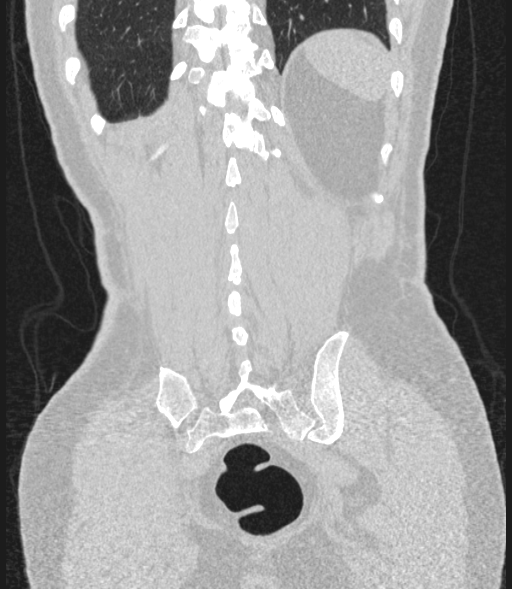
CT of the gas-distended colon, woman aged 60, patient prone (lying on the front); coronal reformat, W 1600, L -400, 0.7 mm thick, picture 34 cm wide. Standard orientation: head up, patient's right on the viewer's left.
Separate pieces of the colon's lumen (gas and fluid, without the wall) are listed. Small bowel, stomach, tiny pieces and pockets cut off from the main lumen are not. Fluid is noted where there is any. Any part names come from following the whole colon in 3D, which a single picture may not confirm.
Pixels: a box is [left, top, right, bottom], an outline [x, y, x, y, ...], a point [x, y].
Colon lumen: one piece.
Rectum near the sigmoid colon, near the midline, at outline [243, 444, 252, 444, 268, 454, 267, 460, 253, 467, 254, 472, 269, 466, 279, 467, 300, 489, 298, 515, 270, 533, 251, 533, 239, 522, 242, 517, 264, 511, 263, 505, 233, 511, 217, 494, 219, 478, 228, 470, 224, 458, 230, 450]: 2.8 cm wide.